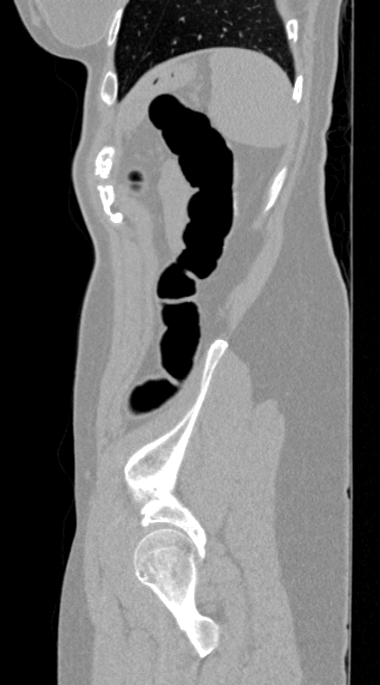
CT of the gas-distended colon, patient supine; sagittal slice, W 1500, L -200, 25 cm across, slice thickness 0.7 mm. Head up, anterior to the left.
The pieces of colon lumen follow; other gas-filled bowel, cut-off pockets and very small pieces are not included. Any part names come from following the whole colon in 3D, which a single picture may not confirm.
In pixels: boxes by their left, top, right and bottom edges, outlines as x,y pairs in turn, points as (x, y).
The plane lies 10 cm left of the midline. The open lumen of the colon shows in 3 places.
Junction of the sigmoid and descending colon at (l=131, t=380, r=176, b=411): 1.7 cm wide, filled with gas. Descending colon near the left colic (splenic) flexure at outline (161,95,172,96,183,107,203,114,223,139,231,152,232,165,238,169,237,179,230,186,235,192,236,215,231,217,230,227,222,238,215,266,203,278,184,268,183,273,193,280,194,292,180,297,160,297,158,284,161,275,187,248,183,235,191,221,188,206,200,188,187,180,179,154,170,149,162,129,150,119,150,104): 3.4 cm wide, under 5% fluid, up to 3 mm deep, fluid at (l=232, t=166, r=238, b=183) and (l=232, t=192, r=236, b=216). Descending colon near the sigmoid colon at (l=161, t=302, r=199, b=380): 2.3 cm wide, filled with gas.